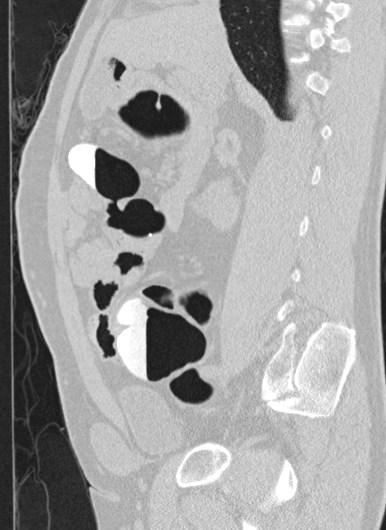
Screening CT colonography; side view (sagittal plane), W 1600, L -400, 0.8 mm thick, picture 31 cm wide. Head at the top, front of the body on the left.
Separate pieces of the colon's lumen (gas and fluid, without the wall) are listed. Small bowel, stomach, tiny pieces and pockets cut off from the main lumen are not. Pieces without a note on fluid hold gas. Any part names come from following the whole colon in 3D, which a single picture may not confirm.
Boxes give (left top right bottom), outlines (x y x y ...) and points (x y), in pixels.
Position: prone (face down), as the fluid layers on the front side.
The plane lies 3 cm right of the midline. 5 separate pieces of colon lumen.
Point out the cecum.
(112 306 205 380), 5.0 cm wide, fluid fills about 40%, contrast-tagged, about 410 HU, up to 30 mm deep, fluid at (112 306 148 380).
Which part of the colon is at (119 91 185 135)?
Transverse colon near the hepatic flexure, 2.5 cm wide.
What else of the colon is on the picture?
Transverse colon, outline (90 149 100 149 134 170 138 178 137 189 132 195 117 199 116 207 123 212 133 200 148 202 163 217 160 230 139 236 109 225 111 216 107 211 114 201 95 192 69 166 70 152), 3.2 cm wide, 20% of it is fluid, contrast-tagged, about 720 HU, up to 24 mm deep, fluid at (68 149 97 192).
Sigmoid colon, (170 369 211 402), 2.2 cm wide.
Cecum-ascending junction, outline (196 292 205 296 210 301 211 304 207 319 201 322 199 322 190 314 185 306 185 303 182 303 186 302 187 298), 1.8 cm wide.